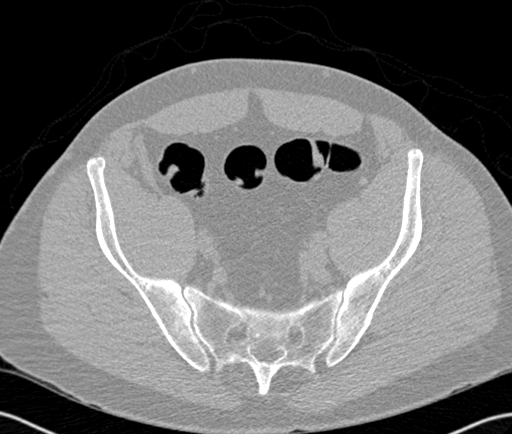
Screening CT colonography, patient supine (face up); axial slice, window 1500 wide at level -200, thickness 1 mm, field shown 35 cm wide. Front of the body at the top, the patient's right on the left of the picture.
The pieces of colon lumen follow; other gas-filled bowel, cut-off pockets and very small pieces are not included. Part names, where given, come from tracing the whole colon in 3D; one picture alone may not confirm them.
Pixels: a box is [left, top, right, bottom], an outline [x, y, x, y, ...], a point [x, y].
The slice lies about 9 cm below the top of the iliac crests. The open lumen of the colon shows in 5 places.
1. Sigmoid colon, on the patient's right: outline [175, 143, 184, 144, 196, 150, 202, 156, 203, 168, 199, 179, 202, 186, 200, 188, 194, 187, 182, 192, 176, 190, 171, 180, 180, 169, 174, 163, 169, 164, 164, 173, 160, 170, 160, 163, 164, 158, 165, 151]; 1.8 cm wide; no fluid.
2. Sigmoid colon, near the midline: [225, 146, 265, 187]; 2.0 cm wide; filled with gas.
3. Sigmoid colon, on the patient's left: [275, 139, 320, 180]; 2.4 cm wide; no fluid.
4. Sigmoid colon, on the patient's left: [317, 141, 329, 161]; 0.7 cm wide; no fluid.
5. Sigmoid colon, on the patient's left: [329, 145, 360, 170]; 1.6 cm wide; gas-filled, no fluid.
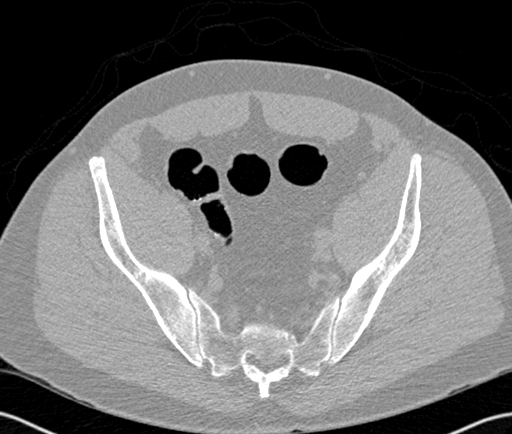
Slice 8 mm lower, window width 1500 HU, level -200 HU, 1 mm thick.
The open lumen of the colon shows in 4 places.
1. Sigmoid colon, on the patient's right: [168, 149, 217, 199]; 1.6 cm wide; no fluid.
2. Sigmoid colon, on the patient's right: outline [215, 200, 217, 200, 222, 205, 223, 210, 229, 221, 230, 232, 225, 236, 222, 233, 210, 227, 209, 221, 201, 208, 202, 204, 209, 203]; 1.4 cm wide; no fluid.
3. Sigmoid colon, near the midline: [227, 154, 269, 194]; 2.6 cm wide; no fluid.
4. Sigmoid colon, on the patient's left: [279, 145, 326, 185]; 2.7 cm wide; no fluid.
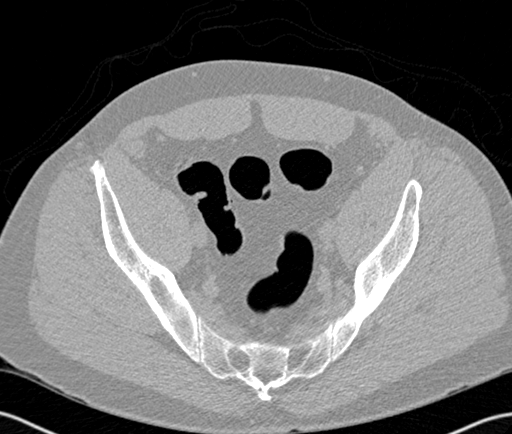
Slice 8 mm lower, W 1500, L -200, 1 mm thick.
Colon lumen: 4 pieces.
1. Sigmoid colon, near the midline: outline [198, 162, 210, 163, 218, 168, 222, 176, 227, 201, 222, 209, 231, 212, 234, 218, 233, 226, 241, 237, 241, 242, 234, 252, 223, 253, 219, 249, 218, 239, 198, 206, 200, 200, 208, 193, 198, 190, 190, 194, 183, 190, 180, 184, 178, 175]; 2.0 cm wide; no fluid.
2. Sigmoid colon, near the midline: [230, 157, 268, 198]; 2.5 cm wide; gas-filled, no fluid.
3. Rectosigmoid region: outline [291, 233, 304, 236, 311, 246, 311, 268, 306, 283, 292, 302, 285, 305, 273, 304, 267, 309, 256, 310, 248, 303, 249, 294, 257, 283, 279, 271, 277, 262, 285, 250, 286, 236]; 2.3 cm wide; no fluid.
4. Sigmoid colon, on the patient's left: [280, 149, 330, 189]; 2.6 cm wide; no fluid.